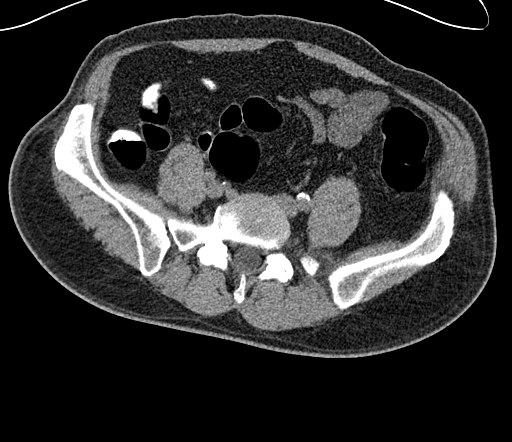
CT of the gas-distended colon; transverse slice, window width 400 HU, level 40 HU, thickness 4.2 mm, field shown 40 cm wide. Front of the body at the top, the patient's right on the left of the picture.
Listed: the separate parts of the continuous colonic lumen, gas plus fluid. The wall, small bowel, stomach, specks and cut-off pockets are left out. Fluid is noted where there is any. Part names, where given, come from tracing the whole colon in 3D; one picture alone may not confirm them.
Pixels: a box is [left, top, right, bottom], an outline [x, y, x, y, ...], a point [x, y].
Patient prone: fluid settles along the anterior wall.
Level: about 3 cm below the iliac crests. Colon lumen: 4 pieces.
Cecum, on the patient's right, at [111, 131, 142, 165]: 2.1 cm wide, 30% of it is fluid, contrast-tagged, about 700 HU, up to 10 mm deep, fluid at [111, 131, 139, 143]. Sigmoid colon, near the midline, at [210, 134, 257, 178]: 2.9 cm wide. Sigmoid colon, near the midline, at [243, 99, 279, 130]: 2.1 cm wide. Sigmoid colon near the descending colon, on the patient's left, at [382, 109, 427, 188]: 3.0 cm wide.
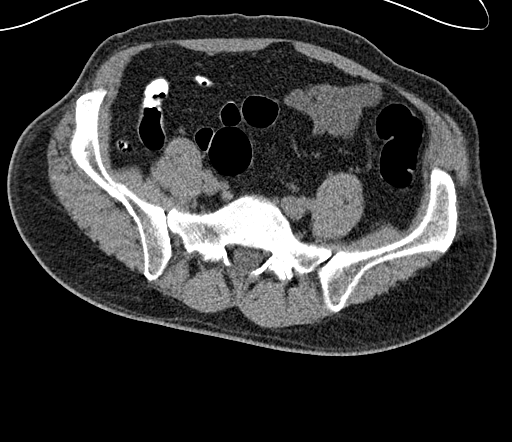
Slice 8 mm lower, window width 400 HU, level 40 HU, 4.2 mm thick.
Colon lumen: 3 pieces.
Sigmoid colon, near the midline, at [209, 128, 250, 173]: 3.1 cm wide. Sigmoid colon, near the midline, at [243, 97, 276, 125]: 2.1 cm wide. Sigmoid colon, on the patient's left, at [378, 105, 419, 184]: 2.3 cm wide.
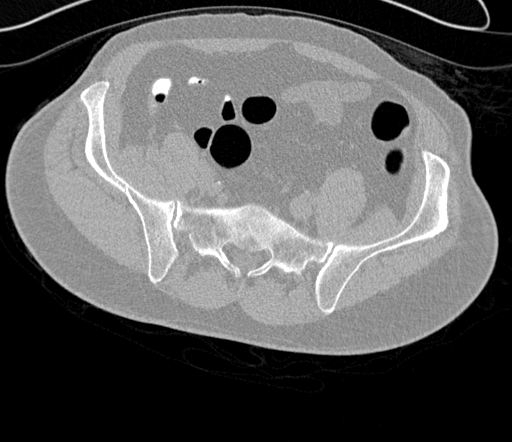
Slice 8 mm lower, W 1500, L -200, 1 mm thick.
4 separate pieces of colon lumen.
Sigmoid colon, near the midline, at [210, 125, 250, 167]: 3.0 cm wide. Sigmoid colon, near the midline, at [242, 97, 275, 123]: 2.0 cm wide. Sigmoid colon, on the patient's left, at [372, 102, 408, 140]: 2.5 cm wide. Sigmoid colon, on the patient's left, at [386, 151, 401, 172]: 1.0 cm wide.